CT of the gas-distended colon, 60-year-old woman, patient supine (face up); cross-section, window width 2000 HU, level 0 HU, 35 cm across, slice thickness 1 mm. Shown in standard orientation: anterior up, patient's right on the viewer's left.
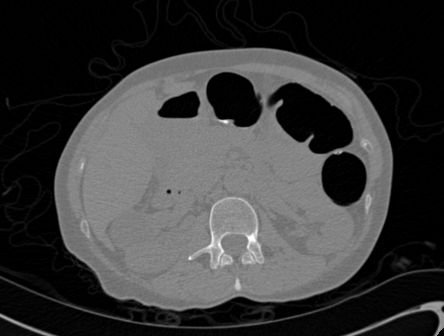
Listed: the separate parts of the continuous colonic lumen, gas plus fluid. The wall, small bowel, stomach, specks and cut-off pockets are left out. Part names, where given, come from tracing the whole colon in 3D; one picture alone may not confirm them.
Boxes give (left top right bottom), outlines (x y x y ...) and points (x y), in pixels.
Height: about 10 cm above the top of the iliac crests. Colon lumen: 3 pieces.
Transverse colon, near the midline, at (207 73 260 126): 3.4 cm wide, a little fluid, tagged (550 HU), up to 4 mm deep, fluid at (220 119 230 123). Transverse colon near the splenic flexure, on the patient's left, at outline (290 83 300 85 341 111 349 122 351 140 326 152 314 152 309 146 314 137 312 132 302 141 288 133 276 115 283 99 273 103 270 103 270 99 281 87): 3.4 cm wide, gas only. Descending colon near the splenic flexure, on the patient's left, at (322 152 365 204): 3.4 cm wide, gas only.